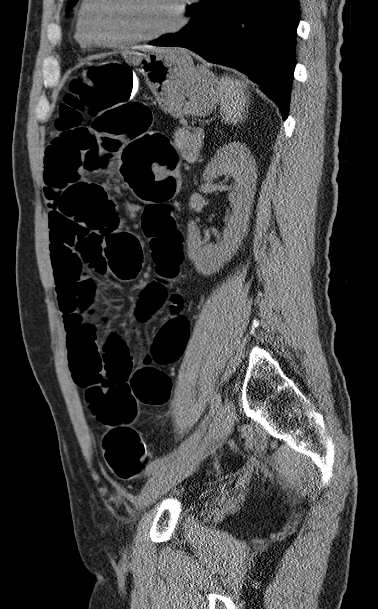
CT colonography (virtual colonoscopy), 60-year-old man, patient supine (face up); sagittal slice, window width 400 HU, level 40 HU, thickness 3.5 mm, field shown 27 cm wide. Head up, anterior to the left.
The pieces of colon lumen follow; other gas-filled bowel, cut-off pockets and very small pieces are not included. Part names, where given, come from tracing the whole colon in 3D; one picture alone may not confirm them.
Boxes give (left top right bottom), outlines (x y x y ...) and points (x y), in pixels.
The plane lies 5 cm left of the midline. 3 separate pieces of colon lumen.
1. Transverse colon: (58 106 77 128); 1.0 cm wide; gas-filled, no fluid.
2. Transverse colon: (82 64 131 108); 2.3 cm wide; gas, with bright residue at its wall.
3. Sigmoid colon: (104 429 142 476); 2.2 cm wide; gas-filled, no fluid.